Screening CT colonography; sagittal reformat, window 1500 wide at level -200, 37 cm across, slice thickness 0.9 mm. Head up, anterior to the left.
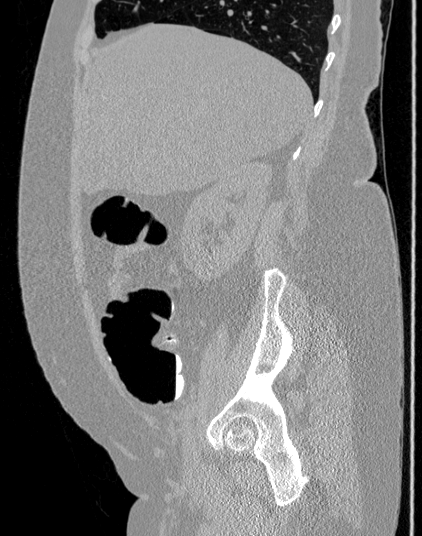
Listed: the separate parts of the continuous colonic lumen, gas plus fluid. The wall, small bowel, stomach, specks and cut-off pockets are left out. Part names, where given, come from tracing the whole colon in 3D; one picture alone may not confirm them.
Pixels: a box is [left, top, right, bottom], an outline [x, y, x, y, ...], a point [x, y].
Position: supine (lying on the back), as the fluid layers on the back side.
The plane lies 7 cm right of the midline. The open lumen of the colon shows in 3 places.
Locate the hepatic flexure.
Transverse colon running into the hepatic flexure, outline [116, 196, 123, 197, 121, 207, 126, 208, 131, 202, 138, 207, 140, 212, 148, 212, 150, 216, 150, 220, 142, 226, 133, 240, 134, 242, 128, 244, 110, 241, 105, 231, 100, 235, 94, 234, 92, 228, 91, 220, 95, 209], 3.1 cm wide, filled with gas; [145, 220, 166, 244], 1.6 cm wide, filled with gas.
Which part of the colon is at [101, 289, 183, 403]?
Cecum near the ascending colon, 4.5 cm wide, about 5% fluid, tagged (1190 HU), up to 9 mm deep, fluid at [174, 356, 183, 399].